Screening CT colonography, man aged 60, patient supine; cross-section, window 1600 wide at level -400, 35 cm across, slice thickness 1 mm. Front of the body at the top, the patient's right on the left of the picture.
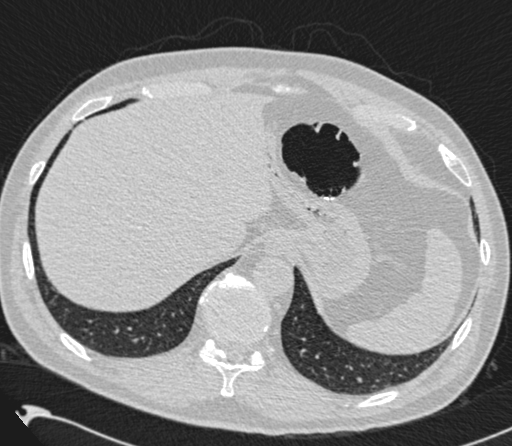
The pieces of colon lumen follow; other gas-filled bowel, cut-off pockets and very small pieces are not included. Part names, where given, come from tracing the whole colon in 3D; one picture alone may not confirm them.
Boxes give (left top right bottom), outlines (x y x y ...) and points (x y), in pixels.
Height: about 21 cm above the iliac crests. The open lumen of the colon shows in one place.
1. Left colic (splenic) flexure, on the patient's left: (282 124 358 200); 3.4 cm wide; under 5% fluid, up to 5 mm deep, fluid at (320 194 334 200).
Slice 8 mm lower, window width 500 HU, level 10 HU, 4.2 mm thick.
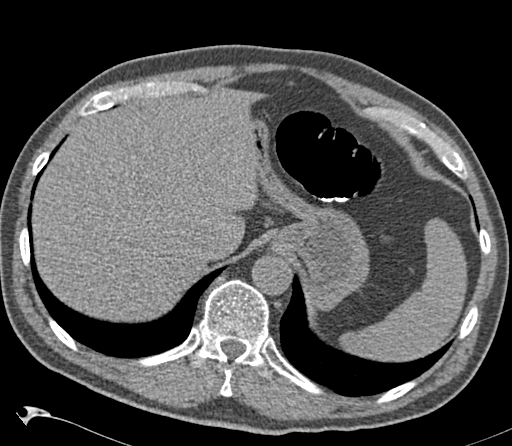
Colon lumen: one piece.
1. Left colic (splenic) flexure running into the transverse colon, on the patient's left: outline (298 113 319 115 327 121 316 134 318 141 332 130 330 140 334 142 337 129 341 129 355 141 350 149 352 159 360 148 369 153 368 162 376 168 376 176 366 191 357 187 344 201 324 201 285 168 278 153 277 134 285 119); 3.7 cm wide; a little fluid, tagged (480 HU), up to 5 mm deep, fluid at (319 195 347 201).
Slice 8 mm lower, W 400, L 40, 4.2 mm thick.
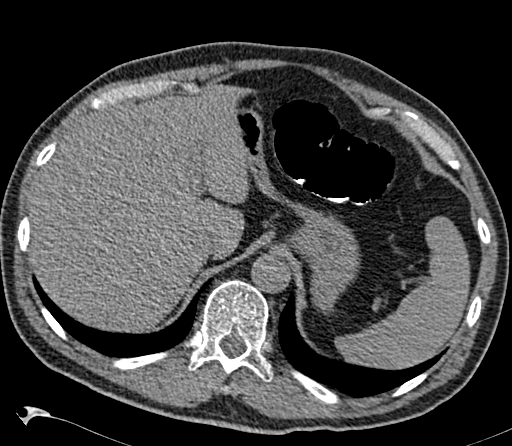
One piece of colon lumen.
1. Stretch from the descending colon to the transverse colon, on the patient's left: outline (294 102 316 106 332 117 336 128 317 142 319 149 327 151 342 131 350 138 345 146 348 153 355 139 363 142 365 155 370 145 380 153 385 152 390 172 378 195 371 194 358 204 349 194 348 199 338 202 305 187 311 175 300 183 294 180 276 150 276 134 283 125 276 125 274 120 280 108); 3.3 cm wide; under 5% fluid, contrast-tagged, about 630 HU, up to 5 mm deep, fluid at (294 176 304 183) and (326 195 348 202).